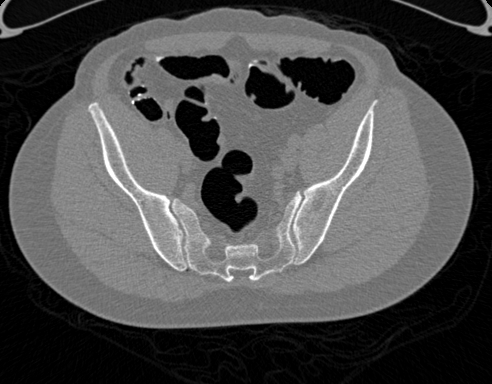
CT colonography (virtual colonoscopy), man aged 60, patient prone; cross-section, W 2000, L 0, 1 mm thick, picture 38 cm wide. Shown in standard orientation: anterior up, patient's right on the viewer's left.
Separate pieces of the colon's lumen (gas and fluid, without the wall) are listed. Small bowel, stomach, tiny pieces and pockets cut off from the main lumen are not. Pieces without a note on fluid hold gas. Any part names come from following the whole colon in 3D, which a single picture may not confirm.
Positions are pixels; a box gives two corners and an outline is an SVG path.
The slice lies about 8 cm below the top of the iliac crests. Colon lumen: 5 pieces.
1. Sigmoid colon, on the patient's right: outline M182 101H187L206 110V113L200 117L202 122L213 119L217 124L218 134L215 142L218 150L211 159L203 160L195 155L190 146L189 138L177 124L176 110Z; 2.2 cm wide.
2. Sigmoid colon, on the patient's right: x1=185 y1=87 x2=203 y2=101; 0.9 cm wide.
3. Sigmoid colon near the rectum, near the midline: outline M234 150L249 157L251 168L249 172L232 174L241 186V190L233 195V199L237 204L245 198L250 199L256 207L253 218L238 230L216 217L205 205L201 194L206 175L214 168H222L226 154Z; 2.6 cm wide.
4. Sigmoid colon, near the midline: outline M251 67H256L262 73L273 76L280 84L284 85V92L286 94L290 92L293 93L292 99L288 103L278 107H262L257 104L255 102L257 98L256 95L253 92L249 95L246 92V82L250 75Z; 2.2 cm wide.
5. Sigmoid colon near the descending colon, on the patient's left: x1=280 y1=58 x2=353 y2=103; 2.8 cm wide.